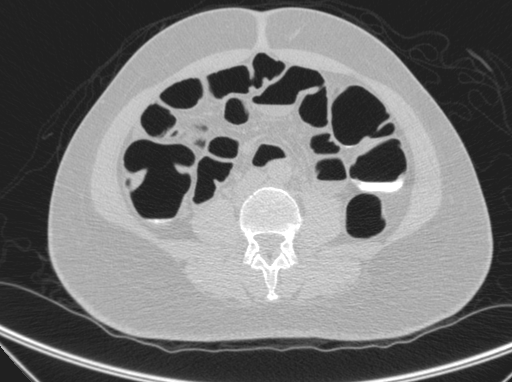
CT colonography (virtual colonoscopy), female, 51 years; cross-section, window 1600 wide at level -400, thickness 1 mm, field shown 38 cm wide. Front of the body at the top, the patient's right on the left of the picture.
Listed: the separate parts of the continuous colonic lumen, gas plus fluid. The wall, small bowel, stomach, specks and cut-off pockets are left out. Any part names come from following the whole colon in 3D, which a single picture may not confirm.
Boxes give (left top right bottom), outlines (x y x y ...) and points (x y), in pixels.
Patient supine (lying on the back): fluid settles along the posterior wall.
Level: about 3 cm above the iliac crests. The open lumen of the colon shows in 4 places.
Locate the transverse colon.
On the patient's left, (332 86 393 144), 3.5 cm wide, gas-filled, no fluid; on the patient's left, (350 140 405 191), 3.0 cm wide, about 25% fluid, tagged bright, near 620 HU, up to 11 mm deep, fluid at (353 177 402 191).
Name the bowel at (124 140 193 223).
Ascending colon near the cecum, 3.2 cm wide, under 5% fluid, about 150 HU, up to 5 mm deep, fluid at (146 217 171 223).
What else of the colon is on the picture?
Descending colon, on the patient's left, (347 194 384 236), 2.5 cm wide, gas only.